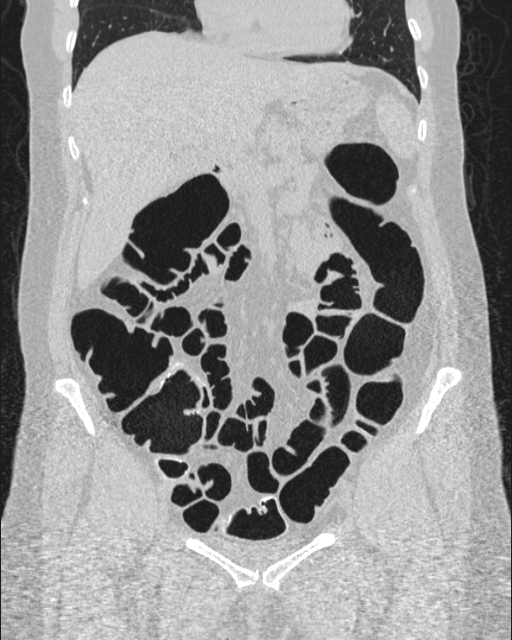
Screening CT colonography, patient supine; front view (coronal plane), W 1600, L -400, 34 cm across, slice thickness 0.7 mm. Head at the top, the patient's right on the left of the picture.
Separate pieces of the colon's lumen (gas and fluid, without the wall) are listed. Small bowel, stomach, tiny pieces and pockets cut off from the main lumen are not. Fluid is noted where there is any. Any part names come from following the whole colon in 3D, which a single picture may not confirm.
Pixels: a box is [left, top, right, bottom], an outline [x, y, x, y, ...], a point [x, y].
Colon lumen: 9 pieces.
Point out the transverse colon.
On the patient's left, outline [336, 198, 370, 209, 381, 218, 379, 227, 392, 222, 408, 236, 423, 279, 421, 298, 410, 321, 399, 321, 376, 308, 376, 293, 385, 285, 374, 278, 368, 262, 334, 220, 331, 203], 3.1 cm wide; on the patient's left, [344, 315, 404, 374], 3.2 cm wide.
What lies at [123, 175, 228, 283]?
Hepatic flexure running into the ascending colon, 3.7 cm wide.
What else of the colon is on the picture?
Cecum near the ascending colon, on the patient's right, outline [97, 309, 119, 319, 129, 334, 135, 328, 152, 334, 152, 348, 158, 346, 160, 338, 167, 338, 172, 351, 167, 366, 149, 382, 141, 396, 118, 411, 111, 410, 107, 403, 116, 394, 100, 390, 103, 376, 90, 365, 93, 346, 82, 359, 72, 336, 74, 316], 3.8 cm wide.
Cecum, on the patient's right, outline [179, 370, 188, 376, 198, 391, 194, 407, 184, 407, 182, 415, 193, 417, 198, 414, 202, 418, 200, 436, 182, 453, 152, 451, 150, 440, 139, 444, 133, 432, 124, 431, 122, 422, 142, 401, 160, 392, 166, 379], 3.2 cm wide, almost all gas.
Sigmoid colon, on the patient's left, outline [332, 446, 344, 452, 348, 463, 333, 485, 327, 488, 328, 494, 320, 505, 313, 506, 313, 516, 308, 521, 290, 518, 280, 502, 281, 490, 286, 483, 311, 467, 318, 456], 2.4 cm wide.
Left colic (splenic) flexure, on the patient's left, [326, 144, 397, 203], 3.6 cm wide.
Sigmoid colon, on the patient's left, [342, 431, 365, 450], 1.1 cm wide.
Sigmoid-descending junction, on the patient's left, [356, 381, 402, 423], 2.4 cm wide.